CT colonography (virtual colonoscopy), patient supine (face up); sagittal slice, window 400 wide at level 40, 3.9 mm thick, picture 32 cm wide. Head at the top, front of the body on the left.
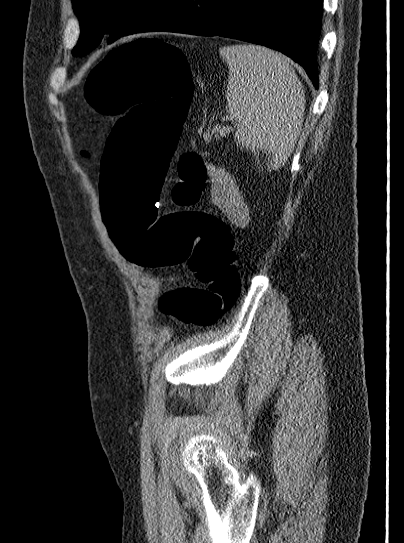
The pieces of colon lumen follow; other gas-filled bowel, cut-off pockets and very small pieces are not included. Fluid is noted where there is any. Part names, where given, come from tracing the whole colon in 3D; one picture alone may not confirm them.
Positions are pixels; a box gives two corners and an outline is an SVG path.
The plane lies 9 cm left of the midline. Colon lumen: 2 pieces.
| Part | Place | Width |
| --- | --- | --- |
| descending colon running into the left colic (splenic) flexure | outline M139 40H156L177 49L192 83L154 202V219L143 233L163 217L181 213H200L223 223L232 242L229 252L234 256L226 267L233 269L237 281L228 302L222 293L211 289L215 279L204 280L198 275L201 271L189 264L201 235L192 237L189 252L179 261L142 264L121 252L103 218L102 159L116 124L137 108L183 95L174 92L134 101L113 113L92 104L86 95L91 74L112 51Z | 5.0 cm |
| sigmoid-descending junction | x1=164 y1=290 x2=220 y2=322 | 2.4 cm |